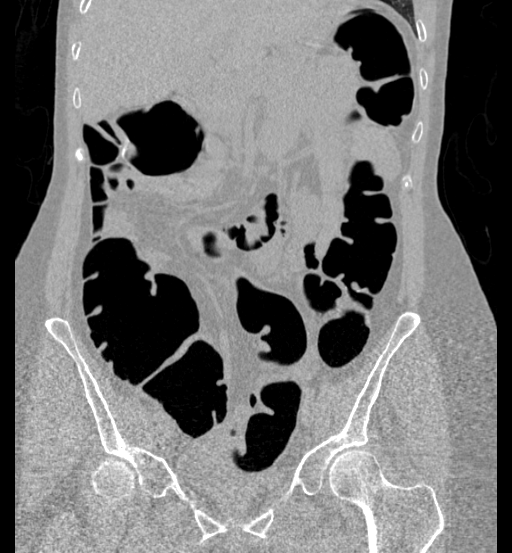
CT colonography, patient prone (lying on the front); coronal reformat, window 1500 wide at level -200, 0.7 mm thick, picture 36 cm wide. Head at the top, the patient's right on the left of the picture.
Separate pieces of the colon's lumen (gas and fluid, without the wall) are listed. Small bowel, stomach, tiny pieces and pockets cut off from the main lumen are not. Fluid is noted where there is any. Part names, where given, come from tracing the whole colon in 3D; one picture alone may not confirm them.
Boxes give (left top right bottom), outlines (x y x y ...) and points (x y), in pixels.
Colon lumen: 11 pieces.
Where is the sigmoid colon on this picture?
Near the midline, outline (281 382 293 382 300 390 294 426 282 450 269 466 259 470 243 469 237 463 236 455 243 457 247 453 246 432 251 416 259 413 272 416 275 413 262 401 262 390 272 383), 2.9 cm wide; near the midline, outline (239 279 246 280 258 290 284 297 296 309 305 332 304 351 297 360 281 363 261 356 272 349 261 338 269 334 271 327 265 323 253 332 243 326 237 308), 2.5 cm wide.
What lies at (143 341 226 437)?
Cecum, 4.0 cm wide.
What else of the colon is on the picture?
Stretch from the ascending colon to the cecum, on the patient's right, outline (121 238 130 242 136 258 147 265 143 278 150 282 149 294 157 294 156 274 171 275 185 284 198 316 197 329 136 384 129 378 122 379 115 373 114 362 105 359 102 352 108 342 102 340 96 346 91 337 88 319 100 314 103 306 98 304 86 314 83 301 85 282 99 276 96 270 83 277 87 255 99 242), 5.0 cm wide.
Right colic (hepatic) flexure, on the patient's right, outline (84 125 91 127 102 138 112 143 117 148 117 153 112 161 103 164 97 164 92 161 88 145 84 140), 1.7 cm wide.
Transverse colon running into the right colic (hepatic) flexure, on the patient's right, (118 101 202 174), 4.2 cm wide.
Transverse colon, on the patient's left, (304 274 340 310), 1.7 cm wide.
Junction of the sigmoid and descending colon, on the patient's left, (318 312 368 367), 3.0 cm wide.
Transverse colon, on the patient's left, outline (360 162 367 162 372 174 382 182 380 189 363 189 362 194 384 195 391 212 388 217 375 216 373 221 392 224 396 238 379 290 372 293 355 280 349 283 357 294 371 298 370 307 351 296 342 280 344 272 332 277 322 266 334 239 348 245 354 243 351 237 343 235 341 228 342 223 349 221 344 198 352 184 353 168), 3.1 cm wide.
Left colic (splenic) flexure, on the patient's left, outline (365 9 388 20 400 35 409 65 406 74 395 73 373 80 365 79 360 70 362 61 353 58 353 48 350 45 345 49 335 40 338 28 363 14 361 10), 3.3 cm wide.
Transverse colon near the left colic (splenic) flexure, on the patient's left, (357 77 413 124), 2.4 cm wide.